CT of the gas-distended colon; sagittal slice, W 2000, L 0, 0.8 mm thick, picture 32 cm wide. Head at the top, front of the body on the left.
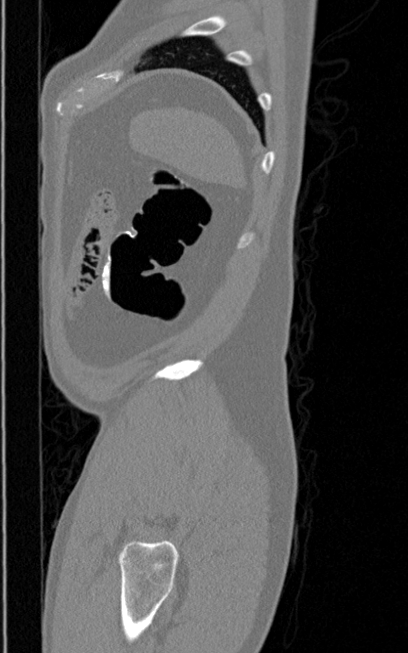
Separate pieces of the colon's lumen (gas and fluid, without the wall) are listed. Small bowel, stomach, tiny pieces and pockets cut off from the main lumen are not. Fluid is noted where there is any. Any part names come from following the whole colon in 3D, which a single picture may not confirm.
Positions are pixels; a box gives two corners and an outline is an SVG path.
Patient prone: fluid settles along the anterior wall.
The plane lies 14 cm left of the midline. Colon lumen: 2 pieces.
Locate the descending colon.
Outline M185 188L195 191L206 202L209 220L197 223L201 230L193 243L187 245L182 239L177 240L183 249L176 261L162 265L151 257L148 261L153 267L139 273L143 277L160 273L165 280L176 282L183 296L182 306L167 319L122 307L106 295L102 283L112 245L122 234L133 240L136 237L134 217L144 213V204L159 189Z, 4.0 cm wide, fluid fills about 5%, contrast-tagged, about 840 HU, up to 8 mm deep, fluid at x1=102 y1=255 x2=111 y2=297; x1=154 y1=172 x2=178 y2=184, 0.9 cm wide.